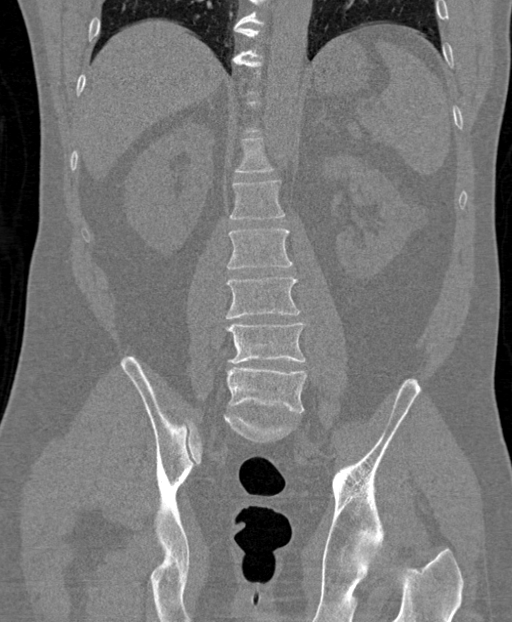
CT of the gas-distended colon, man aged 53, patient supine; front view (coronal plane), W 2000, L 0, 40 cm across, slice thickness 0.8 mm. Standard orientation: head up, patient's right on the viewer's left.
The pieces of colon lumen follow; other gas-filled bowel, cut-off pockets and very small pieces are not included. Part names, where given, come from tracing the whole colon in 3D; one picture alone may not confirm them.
In pixels: boxes by their left, top, right and bottom edges, outlines as x,y pairs in turn, points as (x, y).
The open lumen of the colon shows in 2 places.
1. Rectum, near the midline: (l=235, t=506, r=290, b=581); 3.1 cm wide; no fluid.
2. Rectosigmoid region, near the midline: (l=240, t=458, r=284, b=494); 2.8 cm wide; no fluid.